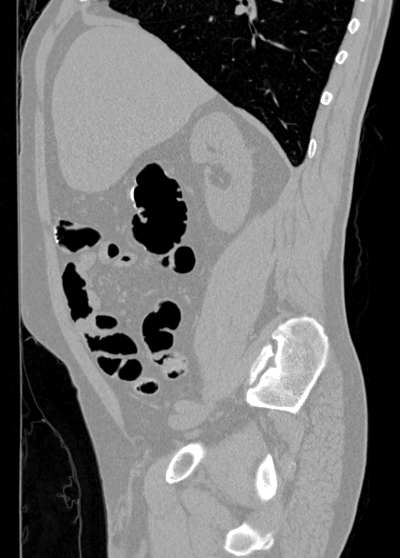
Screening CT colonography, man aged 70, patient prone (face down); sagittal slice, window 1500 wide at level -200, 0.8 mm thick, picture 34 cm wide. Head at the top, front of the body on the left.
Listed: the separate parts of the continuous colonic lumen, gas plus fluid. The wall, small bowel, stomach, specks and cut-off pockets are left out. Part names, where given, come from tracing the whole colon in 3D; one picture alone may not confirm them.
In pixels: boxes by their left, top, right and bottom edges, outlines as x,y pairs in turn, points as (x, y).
The plane lies 6 cm right of the midline. 2 separate pieces of colon lumen.
Transverse colon at outline (60,221,70,223,68,225,62,224,60,226,65,230,93,229,98,233,99,236,91,246,85,244,80,248,72,250,64,244,59,243,59,235,54,231,57,230,58,227,60,227): 1.6 cm wide, filled with gas. Transverse colon running into the right colic (hepatic) flexure at (l=132, t=164, r=186, b=253): 3.2 cm wide, gas, with bright residue at its wall.